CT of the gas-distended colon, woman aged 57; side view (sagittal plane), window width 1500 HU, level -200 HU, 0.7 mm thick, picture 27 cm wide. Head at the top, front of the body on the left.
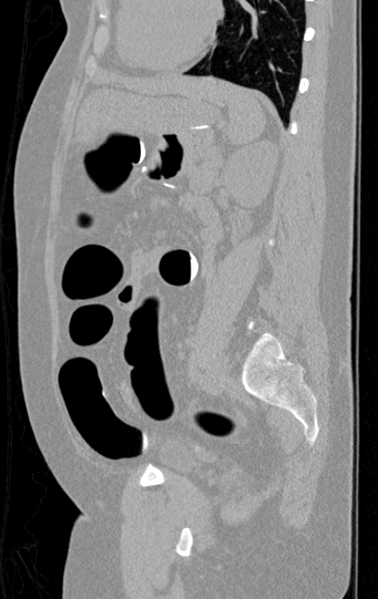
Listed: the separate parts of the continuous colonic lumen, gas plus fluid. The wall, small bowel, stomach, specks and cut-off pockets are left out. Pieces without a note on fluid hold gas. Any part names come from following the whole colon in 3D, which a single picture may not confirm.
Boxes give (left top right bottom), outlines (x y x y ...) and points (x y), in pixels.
The fluid lies against the posterior wall of the bowel, so the patient is supine.
The plane lies 5 cm left of the midline. The open lumen of the colon shows in 7 places.
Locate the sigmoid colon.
Outline (76 358 86 359 95 366 101 395 116 418 145 433 144 452 113 458 98 452 84 439 71 418 59 383 62 366), 2.8 cm wide, a little fluid, contrast-tagged, about 340 HU, up to 6 mm deep, fluid at (140 432 147 452); (70 304 112 344), 2.6 cm wide; outline (149 299 156 301 158 353 172 403 172 411 163 419 152 418 144 410 132 385 131 371 135 366 125 357 128 334 132 329 130 320 133 313), 2.4 cm wide; (159 250 197 285), 2.5 cm wide, about 15% fluid, contrast-tagged, about 930 HU, up to 6 mm deep, fluid at (189 254 197 278); (198 413 231 434), 1.4 cm wide.
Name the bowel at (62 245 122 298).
Transverse colon, 3.6 cm wide.
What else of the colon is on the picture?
Splenic flexure running into the transverse colon, (85 135 139 191), 2.9 cm wide, gas-filled; some tagged residue lies along the wall.